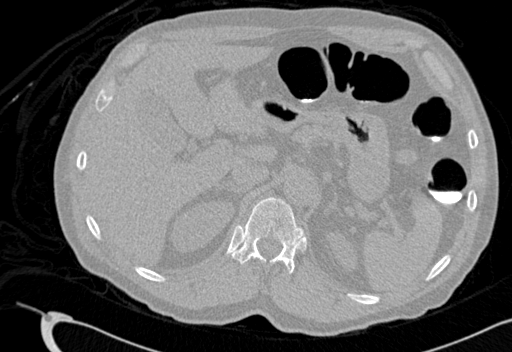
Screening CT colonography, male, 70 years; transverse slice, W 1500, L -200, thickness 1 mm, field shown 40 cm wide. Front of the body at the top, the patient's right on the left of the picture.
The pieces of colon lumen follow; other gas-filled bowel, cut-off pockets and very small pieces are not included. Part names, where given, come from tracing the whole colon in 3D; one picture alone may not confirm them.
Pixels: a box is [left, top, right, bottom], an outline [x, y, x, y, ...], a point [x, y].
Patient supine (face up): fluid settles along the posterior wall.
Height: about 11 cm above the iliac crests. 4 separate pieces of colon lumen.
1. Transverse colon, on the patient's left: [278, 47, 326, 98]; 3.2 cm wide; gas-filled; some tagged residue lies along the wall.
2. Transverse colon, on the patient's left: outline [334, 43, 348, 48, 351, 54, 346, 65, 348, 69, 352, 67, 357, 52, 363, 54, 363, 61, 369, 55, 391, 60, 407, 75, 407, 89, 400, 97, 389, 101, 358, 99, 353, 95, 355, 86, 350, 86, 348, 81, 344, 90, 339, 90, 329, 60, 329, 47]; 3.3 cm wide; gas-filled, no fluid.
3. Transverse colon near the splenic flexure, on the patient's left: [413, 97, 450, 140]; 2.6 cm wide; fluid fills about 5%, tagged bright, near 830 HU, up to 5 mm deep, fluid at [429, 135, 442, 140].
4. Descending colon near the splenic flexure, on the patient's left: [429, 159, 465, 203]; 2.5 cm wide; fluid fills about 30%, contrast-tagged, about 2070 HU, up to 12 mm deep, fluid at [431, 188, 460, 203].
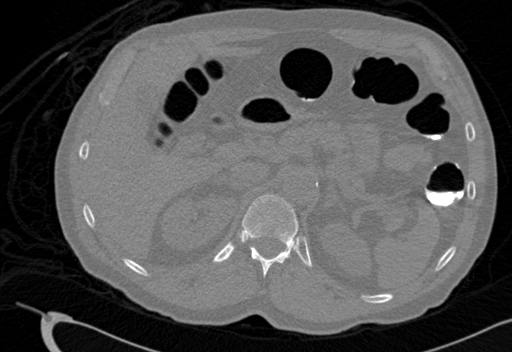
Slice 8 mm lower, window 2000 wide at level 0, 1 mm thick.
7 separate pieces of colon lumen.
1. Hepatic flexure, on the patient's right: [165, 82, 196, 120]; 2.2 cm wide; gas-filled, no fluid.
2. Transverse colon near the hepatic flexure, on the patient's right: outline [192, 68, 198, 69, 207, 82, 207, 89, 203, 94, 197, 92, 185, 76, 186, 72]; 1.2 cm wide; gas only.
3. Transverse colon near the hepatic flexure, on the patient's right: [206, 61, 221, 77]; 1.1 cm wide; gas only.
4. Transverse colon, on the patient's left: [280, 49, 331, 97]; 3.5 cm wide; gas, with bright residue at its wall.
5. Transverse colon, on the patient's left: [353, 58, 417, 103]; 3.1 cm wide; no fluid.
6. Transverse colon near the splenic flexure, on the patient's left: [407, 93, 448, 133]; 2.4 cm wide; gas, with bright residue at its wall.
7. Descending colon, on the patient's left: [427, 163, 464, 206]; 2.5 cm wide; about 40% fluid, tagged (2160 HU), up to 15 mm deep, fluid at [427, 188, 464, 206].
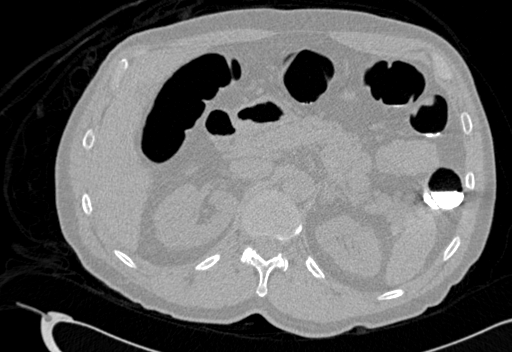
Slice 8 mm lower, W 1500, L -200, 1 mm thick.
The open lumen of the colon shows in 6 places.
1. Transverse colon running into the hepatic flexure, on the patient's right: outline [207, 54, 224, 58, 230, 72, 229, 82, 219, 86, 211, 98, 200, 100, 204, 107, 193, 124, 183, 130, 183, 139, 175, 152, 162, 161, 152, 160, 144, 153, 142, 140, 147, 117, 158, 94, 181, 67]; 3.6 cm wide; gas-filled, no fluid.
2. Transverse colon, near the midline: [232, 60, 240, 78]; 0.6 cm wide; no fluid.
3. Transverse colon, on the patient's left: [284, 50, 333, 102]; 3.1 cm wide; no fluid.
4. Transverse colon, on the patient's left: [365, 61, 424, 103]; 2.8 cm wide; gas only.
5. Transverse colon, on the patient's left: [411, 96, 446, 132]; 2.0 cm wide; gas, with bright residue at its wall.
6. Descending colon, on the patient's left: [429, 168, 462, 209]; 2.5 cm wide; fluid fills about 55%, tagged (2380 HU), up to 16 mm deep, fluid at [430, 189, 462, 209].